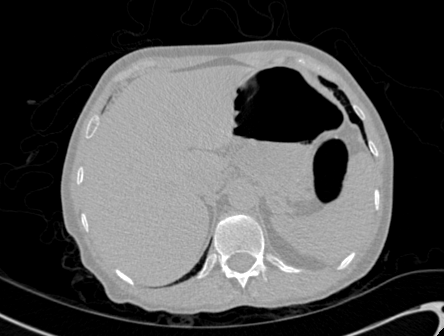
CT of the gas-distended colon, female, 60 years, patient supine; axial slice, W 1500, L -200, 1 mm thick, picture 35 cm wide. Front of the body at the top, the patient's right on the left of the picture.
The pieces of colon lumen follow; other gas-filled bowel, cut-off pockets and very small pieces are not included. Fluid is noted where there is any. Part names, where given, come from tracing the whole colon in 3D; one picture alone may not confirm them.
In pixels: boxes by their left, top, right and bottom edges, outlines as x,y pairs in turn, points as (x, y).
Height: about 14 cm above the top of the iliac crests. Colon lumen: one piece.
1. Splenic flexure, on the patient's left: (l=314, t=139, r=347, b=202); 2.5 cm wide.